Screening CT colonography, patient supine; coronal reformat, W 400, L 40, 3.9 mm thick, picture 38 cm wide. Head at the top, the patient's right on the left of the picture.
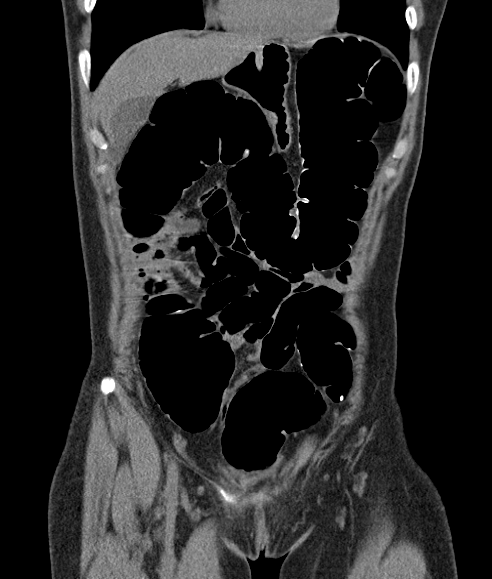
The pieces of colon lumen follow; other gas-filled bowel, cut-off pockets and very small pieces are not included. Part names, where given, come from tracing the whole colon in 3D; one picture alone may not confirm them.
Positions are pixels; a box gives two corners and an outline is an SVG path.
Colon lumen: 7 pieces.
Stretch from the transverse colon to the ascending colon, across the midline, at outline M327 39L343 46L354 39L377 53L363 85L355 83L359 94L343 99L363 101L371 112L374 129L355 141L371 143L376 163L365 186L352 184L353 191L365 194V204L357 218L345 217L356 235L346 243L342 260L320 269L312 260L311 269L294 272L256 254L241 232L242 217L252 211L239 209L244 199L235 200L237 190L228 182L230 170L252 151L246 146L236 160L224 162L220 133L216 160H197L203 171L168 209L123 205L121 191L131 190L118 178L142 129L158 125L151 120L157 101L179 90L188 98L191 85L213 82L236 102H251L263 117L270 134L266 157L280 158L285 168L280 174L292 185L288 192L294 200L286 213L294 220L289 239L296 241L302 224L298 204L311 203L299 195L301 177L312 169L302 151L298 66L307 55L315 58L312 51L321 55L317 44Z: 5.2 cm wide, gas-filled; some tagged residue lies along the wall. Ascending colon, on the patient's right, at x1=124 y1=211 x2=161 y2=234: 1.7 cm wide, gas only. Cecum, on the patient's right, at x1=140 y1=309 x2=233 y2=430: 5.9 cm wide, filled with gas. Cecum near the ascending colon, on the patient's right, at x1=150 y1=296 x2=185 y2=313: 1.3 cm wide, filled with gas. Sigmoid colon, near the midline, at outline M270 372L302 376L312 386L313 398L318 392L321 409L305 425L279 430L283 440L270 462L248 468L236 465L223 447L231 404L244 387Z: 4.5 cm wide, gas-filled, no fluid. Sigmoid colon, on the patient's left, at x1=297 y1=313 x2=353 y2=400: 3.0 cm wide, gas-filled; some tagged residue lies along the wall. Descending colon running into the splenic flexure, on the patient's left, at x1=366 y1=60 x2=404 y2=118: 2.3 cm wide, filled with gas.